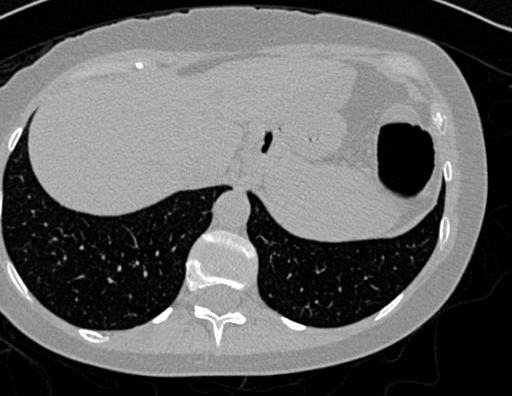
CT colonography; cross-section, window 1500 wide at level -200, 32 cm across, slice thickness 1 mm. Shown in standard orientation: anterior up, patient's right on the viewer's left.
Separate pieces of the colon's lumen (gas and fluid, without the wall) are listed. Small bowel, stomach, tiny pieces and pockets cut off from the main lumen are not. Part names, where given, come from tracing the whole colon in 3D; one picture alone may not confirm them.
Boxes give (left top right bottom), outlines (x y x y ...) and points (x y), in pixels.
Position: prone (face down), as the fluid layers on the anterior side.
Height: about 16 cm above the top of the iliac crests. One piece of colon lumen.
Left colic (splenic) flexure, on the patient's left, at (378 103 433 195): 3.5 cm wide, 15% of it is fluid, not tagged, about 10 HU, up to 14 mm deep, fluid at (382 103 419 125).